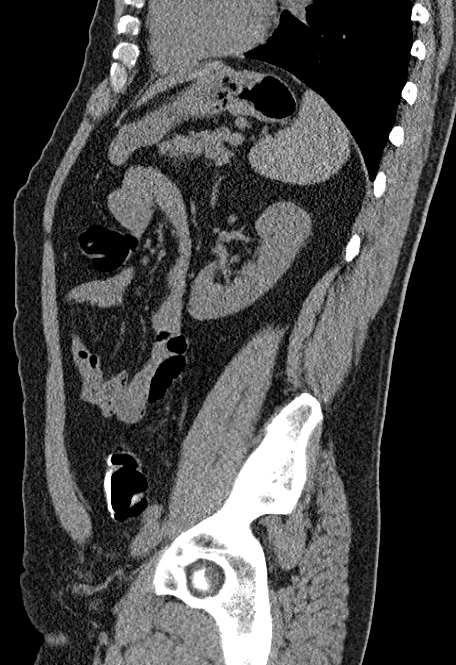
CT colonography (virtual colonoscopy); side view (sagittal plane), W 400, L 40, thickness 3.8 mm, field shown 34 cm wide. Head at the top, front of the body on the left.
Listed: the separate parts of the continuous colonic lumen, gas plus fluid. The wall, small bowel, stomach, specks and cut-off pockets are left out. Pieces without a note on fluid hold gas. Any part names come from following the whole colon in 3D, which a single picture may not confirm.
Pixels: a box is [left, top, right, bottom], an outline [x, y, x, y, ...], a point [x, y].
Position: prone (face down), as the fluid layers on the anterior side.
The plane lies 5 cm left of the midline. The open lumen of the colon shows in 3 places.
1. Transverse colon: outline [98, 227, 120, 235, 125, 246, 126, 253, 123, 259, 119, 264, 110, 269, 100, 268, 95, 262, 95, 260, 108, 259, 110, 256, 108, 253, 94, 250, 88, 251, 98, 242, 98, 238, 92, 236, 94, 233, 93, 230]; 1.7 cm wide.
2. Sigmoid colon: outline [127, 466, 131, 467, 135, 472, 140, 473, 145, 483, 144, 487, 141, 487, 139, 490, 136, 488, 130, 495, 124, 512, 125, 514, 117, 518, 116, 516, 122, 513, 115, 510, 112, 514, 109, 509, 105, 478, 109, 471, 117, 473]; 2.1 cm wide; about 15% fluid, contrast-tagged, about 960 HU, up to 8 mm deep, fluid at [105, 471, 114, 496].
3. Sigmoid-descending junction: [109, 455, 133, 464]; 0.6 cm wide.